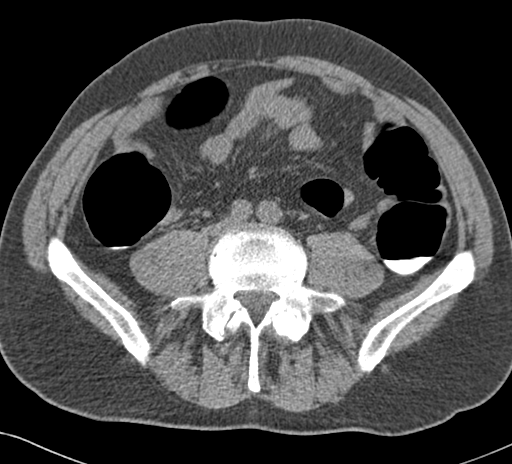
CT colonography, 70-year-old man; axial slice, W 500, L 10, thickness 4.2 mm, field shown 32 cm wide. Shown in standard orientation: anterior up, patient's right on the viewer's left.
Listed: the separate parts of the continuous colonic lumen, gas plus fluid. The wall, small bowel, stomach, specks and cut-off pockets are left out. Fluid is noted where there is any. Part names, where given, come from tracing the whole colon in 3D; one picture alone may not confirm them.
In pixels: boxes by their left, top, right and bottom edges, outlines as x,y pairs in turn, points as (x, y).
The fluid lies against the back wall of the bowel, so the patient is supine (lying on the back).
Level: about 2 cm below the top of the iliac crests. The open lumen of the colon shows in 4 places.
1. Colonic loop, on the patient's right: (l=84, t=154, r=169, b=250); 4.8 cm wide; a little fluid, up to 4 mm deep, fluid at (l=109, t=245, r=126, b=250).
2. Colonic loop, on the patient's right: (l=172, t=79, r=224, b=123); 2.1 cm wide.
3. Colonic loop, on the patient's left: (l=366, t=128, r=438, b=201); 3.2 cm wide.
4. Colonic loop, on the patient's left: (l=378, t=204, r=444, b=273); 3.7 cm wide; 15% of it is fluid, tagged bright, near 710 HU, up to 12 mm deep, fluid at (l=385, t=255, r=431, b=273).